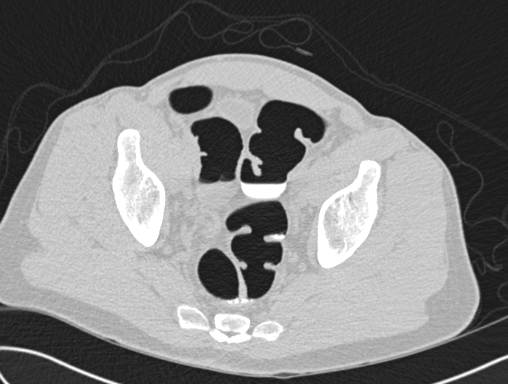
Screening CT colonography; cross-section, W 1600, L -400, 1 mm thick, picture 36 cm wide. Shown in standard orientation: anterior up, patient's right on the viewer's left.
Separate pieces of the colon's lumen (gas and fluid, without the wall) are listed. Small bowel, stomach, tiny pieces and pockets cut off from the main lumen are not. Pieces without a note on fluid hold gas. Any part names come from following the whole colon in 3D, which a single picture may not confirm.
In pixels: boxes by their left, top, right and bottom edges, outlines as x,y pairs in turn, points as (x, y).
Patient supine (lying on the back): fluid settles along the posterior wall.
Height: about 11 cm below the iliac crests. The open lumen of the colon shows in 3 places.
Rectosigmoid region, near the midline, at (l=198, t=249, r=239, b=303): 2.5 cm wide, a little fluid, tagged bright, near 390 HU, up to 4 mm deep, fluid at (l=227, t=298, r=239, b=303). Sigmoid colon near the rectum, near the midline, at outline (268,202,280,204,286,218,286,229,284,233,264,234,262,239,265,243,279,243,281,255,275,264,267,260,262,264,265,270,274,272,268,289,260,296,249,297,241,270,248,265,235,255,231,246,236,236,250,234,252,228,244,223,231,230,226,222,233,213,243,208): 2.2 cm wide, gas-filled; some tagged residue lies along the wall. Sigmoid colon, near the midline, at outline (271,101,307,108,324,126,317,141,304,136,300,127,294,129,293,137,304,146,301,159,286,173,285,186,278,195,256,197,244,192,241,171,247,159,252,173,257,177,262,174,259,165,263,161,249,146,251,137,262,132,258,117): 2.8 cm wide, fluid fills about 15%, contrast-tagged, about 640 HU, up to 13 mm deep, fluid at (l=242, t=180, r=285, b=197).